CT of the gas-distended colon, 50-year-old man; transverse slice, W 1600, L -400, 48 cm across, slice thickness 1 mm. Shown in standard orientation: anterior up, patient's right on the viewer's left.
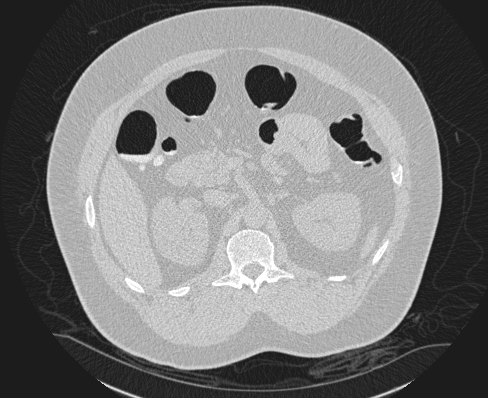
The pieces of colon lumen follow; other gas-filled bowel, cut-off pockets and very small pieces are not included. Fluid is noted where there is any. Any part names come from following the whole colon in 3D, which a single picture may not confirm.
Pixels: a box is [left, top, right, bottom], an outline [x, y, x, y, ...], a point [x, y].
Position: supine, as the fluid layers on the back side.
Height: about 10 cm above the iliac crests. Colon lumen: 5 pieces.
Ascending colon near the hepatic flexure, on the patient's right, at [116, 111, 155, 161]: 3.6 cm wide, fluid fills about 15%, tagged bright, near 220 HU, up to 10 mm deep, fluid at [118, 152, 152, 161]. Ascending colon near the hepatic flexure, on the patient's right, at [162, 137, 175, 150]: 1.1 cm wide, gas-filled; some tagged residue lies along the wall. Transverse colon near the hepatic flexure, on the patient's right, at [166, 71, 215, 114]: 3.8 cm wide. Transverse colon, near the midline, at [245, 65, 295, 108]: 3.5 cm wide. Descending colon, on the patient's left, at outline [354, 114, 358, 115, 361, 119, 360, 133, 362, 135, 356, 142, 365, 142, 371, 151, 380, 156, 379, 161, 376, 162, 372, 156, 364, 160, 352, 159, 346, 152, 347, 147, 342, 146, 331, 135, 330, 126, 333, 123, 338, 124, 343, 119, 354, 121, 357, 119, 353, 115]: 2.5 cm wide, gas, with bright residue at its wall.
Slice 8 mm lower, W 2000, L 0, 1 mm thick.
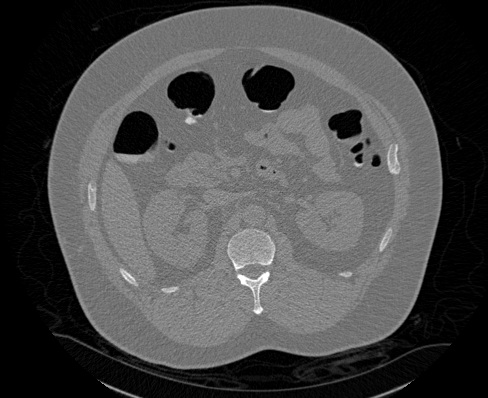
6 separate pieces of colon lumen.
Ascending colon, on the patient's right, at [114, 111, 157, 161]: 3.6 cm wide, fluid fills about 10%, contrast-tagged, about 240 HU, up to 10 mm deep, fluid at [114, 152, 143, 161]. Transverse colon near the hepatic flexure, on the patient's right, at [168, 72, 213, 123]: 3.5 cm wide, about 5% fluid, tagged bright, near 430 HU, up to 12 mm deep, fluid at [187, 112, 200, 123]. Transverse colon, near the midline, at [242, 66, 293, 109]: 3.7 cm wide, gas-filled; some tagged residue lies along the wall. Descending colon, on the patient's left, at [329, 110, 361, 138]: 2.3 cm wide. Descending colon, on the patient's left, at [351, 143, 362, 152]: 0.6 cm wide. Descending colon, on the patient's left, at [372, 156, 379, 165]: 0.7 cm wide.
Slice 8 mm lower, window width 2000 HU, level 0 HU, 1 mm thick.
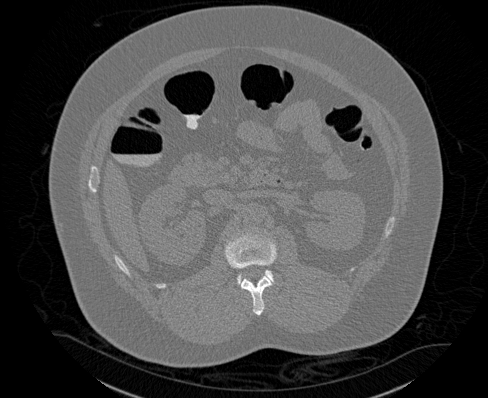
6 separate pieces of colon lumen.
Ascending colon, on the patient's right, at [111, 127, 161, 165]: 3.5 cm wide, about 30% fluid, contrast-tagged, about 240 HU, up to 14 mm deep, fluid at [112, 152, 160, 165]. Ascending colon, on the patient's right, at outline [146, 108, 152, 110, 158, 117, 159, 121, 157, 123, 150, 121, 139, 115, 141, 110]: 1.0 cm wide. Transverse colon, on the patient's right, at outline [198, 71, 206, 73, 211, 78, 213, 93, 208, 105, 201, 110, 196, 127, 190, 128, 187, 126, 184, 114, 167, 99, 164, 89, 171, 78]: 3.9 cm wide, about 10% fluid, tagged bright, near 560 HU, up to 16 mm deep, fluid at [184, 113, 200, 128]. Transverse colon, near the midline, at [241, 64, 292, 109]: 3.5 cm wide. Descending colon, on the patient's left, at [326, 106, 361, 140]: 2.1 cm wide. Descending colon, on the patient's left, at [362, 137, 371, 148]: 0.8 cm wide.